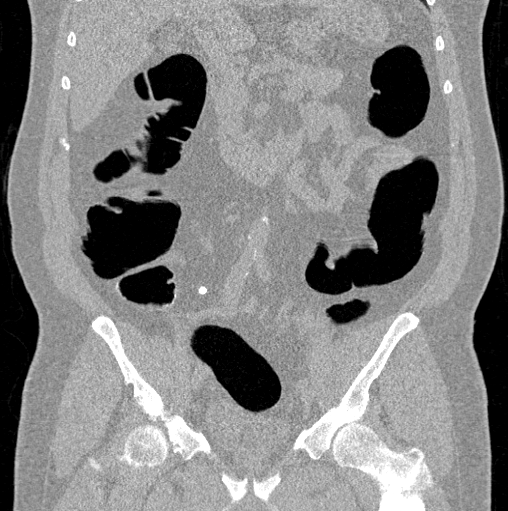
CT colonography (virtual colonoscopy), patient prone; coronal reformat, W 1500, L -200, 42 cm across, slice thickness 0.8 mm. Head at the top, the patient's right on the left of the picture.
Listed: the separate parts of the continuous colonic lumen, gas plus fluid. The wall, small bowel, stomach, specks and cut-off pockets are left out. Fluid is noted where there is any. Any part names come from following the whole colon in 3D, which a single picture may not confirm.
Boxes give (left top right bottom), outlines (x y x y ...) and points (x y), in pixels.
Colon lumen: 9 pieces.
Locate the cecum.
On the patient's right, (120 266 174 303), 2.6 cm wide, gas-filled; some tagged residue lies along the wall.
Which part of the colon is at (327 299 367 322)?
Sigmoid colon, 1.5 cm wide.
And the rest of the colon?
Ascending colon near the cecum, on the patient's right, (83 197 180 277), 4.7 cm wide.
Transverse colon, on the patient's right, outline (119 151 121 151 129 161 130 158 128 155 133 157 135 160 130 161 126 171 122 172 120 175 115 177 112 176 110 180 106 182 98 179 94 172 98 164 104 161 113 152), 1.8 cm wide.
Right colic (hepatic) flexure, on the patient's right, outline (140 73 142 73 142 78 147 88 147 98 142 98 138 94 135 86 135 78), 0.8 cm wide.
Transverse colon running into the right colic (hepatic) flexure, on the patient's right, outline (178 54 192 57 205 72 204 99 195 126 181 127 190 132 188 137 185 140 166 137 180 143 179 158 165 167 163 173 154 173 144 169 152 137 145 127 150 127 150 118 159 121 157 114 165 116 172 106 183 103 176 98 155 98 148 71), 3.7 cm wide.
Sigmoid colon near the rectum, near the midline, outline (201 326 230 329 263 357 280 385 278 399 273 405 252 411 234 399 217 379 212 367 191 345 195 331), 4.0 cm wide.
Sigmoid colon near the descending colon, on the patient's left, outline (418 159 433 164 437 186 430 211 421 214 421 252 411 269 384 283 358 286 352 281 348 290 337 294 311 287 306 270 318 246 327 251 323 263 329 270 334 270 336 262 352 250 368 248 378 253 378 243 368 226 376 189 388 173), 4.3 cm wide.
Descending colon running into the left colic (splenic) flexure, on the patient's left, (369 46 429 136), 4.0 cm wide.